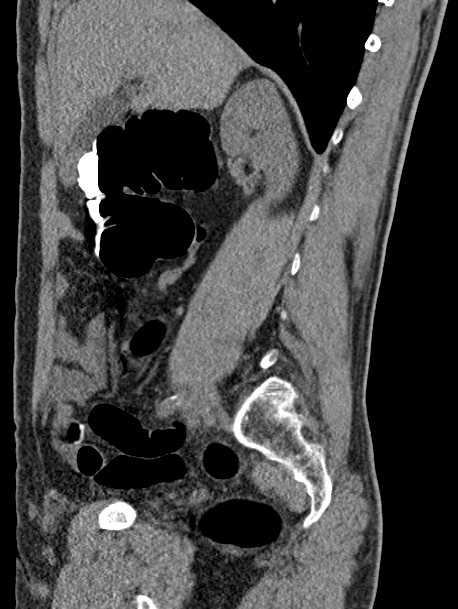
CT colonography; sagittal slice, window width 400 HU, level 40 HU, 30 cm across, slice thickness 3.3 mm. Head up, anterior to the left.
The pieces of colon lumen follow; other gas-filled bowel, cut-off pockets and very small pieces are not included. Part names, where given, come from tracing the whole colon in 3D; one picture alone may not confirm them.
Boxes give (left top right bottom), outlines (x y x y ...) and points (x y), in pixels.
The fluid lies against the front wall of the bowel, so the patient is prone (lying on the front).
The plane lies 4 cm right of the midline. 3 separate pieces of colon lumen.
| Part | Place | Width | Content |
| --- | --- | --- | --- |
| transverse colon near the right colic (hepatic) flexure | outline (181 111 199 115 207 125 214 163 210 183 188 187 181 174 179 186 171 187 151 169 158 189 149 192 142 184 141 192 129 184 119 189 124 196 180 208 192 226 190 240 174 256 154 257 140 274 119 274 95 246 98 229 116 228 122 220 108 222 115 212 91 215 89 200 111 197 80 186 79 163 107 129 126 132 129 121 142 121 147 112 171 112 176 118) | 3.8 cm | fluid fills about 10%, tagged (890 HU), up to 15 mm deep, fluid at (79 140 101 192), (88 199 103 216) and (95 228 103 253) |
| rectum | (204 503 275 544) | 2.6 cm | filled with gas |
| rectosigmoid region | (207 448 233 476) | 1.6 cm | no fluid |